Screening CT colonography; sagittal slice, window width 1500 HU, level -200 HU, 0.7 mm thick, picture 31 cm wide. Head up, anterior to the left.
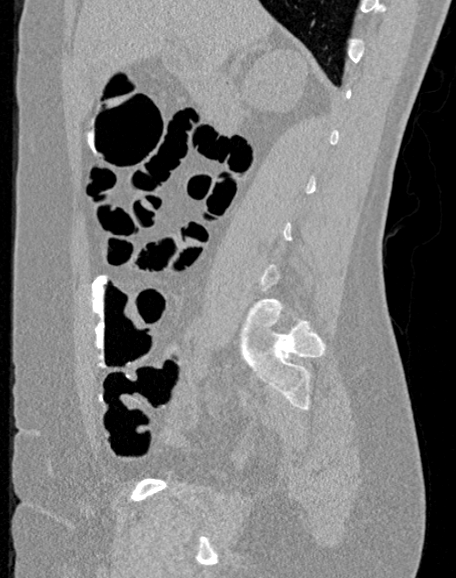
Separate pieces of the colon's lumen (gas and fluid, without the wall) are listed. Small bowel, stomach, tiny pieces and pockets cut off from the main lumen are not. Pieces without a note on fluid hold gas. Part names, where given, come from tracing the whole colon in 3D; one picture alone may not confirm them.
Boxes give (left top right bottom), outlines (x y x y ...) and points (x y), in pixels.
The fluid lies against the front wall of the bowel, so the patient is prone (face down).
The plane lies 3 cm right of the midline. 4 separate pieces of colon lumen.
1. Transverse colon: (88 94 162 165); 4.0 cm wide; fluid fills about 5%, tagged (560 HU), up to 8 mm deep, fluid at (88 122 98 153).
2. Cecum: outline (96 279 110 281 112 286 125 295 122 313 134 329 148 329 145 333 150 336 150 346 146 353 121 365 99 367 97 364 99 350 96 328 101 319 93 310 92 285); 2.9 cm wide; 25% of it is fluid, tagged bright, near 810 HU, up to 12 mm deep, fluid at (92 279 108 367).
3. Transverse colon: outline (117 74 124 74 126 80 133 86 132 89 125 93 116 94 115 96 101 99 103 97 106 86 110 82 110 80); 1.3 cm wide.
4. Sigmoid colon: outline (166 361 176 365 177 376 164 403 154 406 138 391 118 395 128 411 138 409 145 416 147 423 139 423 134 430 137 434 148 431 149 441 141 455 116 454 104 421 109 410 109 404 104 399 105 379 110 373 120 372 132 383 138 378 138 369 160 370); 2.1 cm wide; gas-filled; some tagged residue lies along the wall.